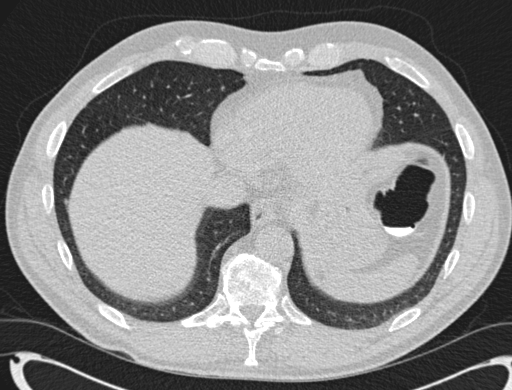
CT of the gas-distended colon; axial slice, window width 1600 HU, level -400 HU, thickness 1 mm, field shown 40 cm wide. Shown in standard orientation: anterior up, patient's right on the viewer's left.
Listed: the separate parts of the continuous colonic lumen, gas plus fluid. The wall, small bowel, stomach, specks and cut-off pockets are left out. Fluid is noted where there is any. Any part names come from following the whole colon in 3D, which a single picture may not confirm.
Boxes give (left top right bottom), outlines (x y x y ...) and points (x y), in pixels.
The fluid lies against the back wall of the bowel, so the patient is supine (face up).
Level: about 19 cm above the iliac crests. Colon lumen: one piece.
1. Left colic (splenic) flexure, on the patient's left: outline (408 166 430 171 433 180 425 194 427 206 422 216 412 223 413 229 410 232 398 236 385 229 382 212 375 205 375 201 378 193 385 197 389 190 395 190 397 180); 3.0 cm wide; fluid fills about 10%, tagged (800 HU), up to 9 mm deep, fluid at (385 225 413 236).